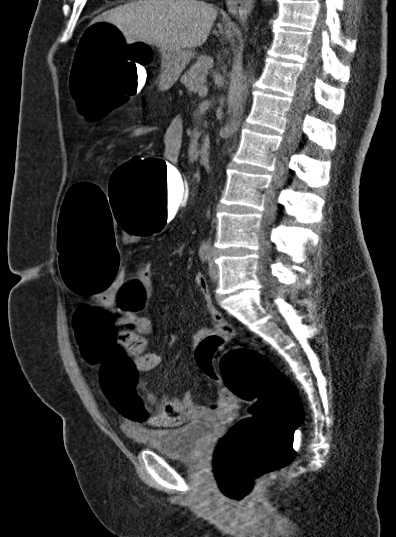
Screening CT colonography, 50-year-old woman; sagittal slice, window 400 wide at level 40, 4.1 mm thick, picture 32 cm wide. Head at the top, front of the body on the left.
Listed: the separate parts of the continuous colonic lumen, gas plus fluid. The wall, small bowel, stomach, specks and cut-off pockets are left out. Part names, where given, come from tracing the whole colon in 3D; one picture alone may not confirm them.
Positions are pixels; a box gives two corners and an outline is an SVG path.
Position: supine (lying on the back), as the fluid layers on the posterior side.
The plane lies in the midline. Colon lumen: 7 pieces.
Sigmoid colon at x1=58 y1=183 x2=118 y2=292: 4.7 cm wide, no fluid. Transverse colon near the splenic flexure at x1=71 y1=24 x2=150 y2=114: 4.5 cm wide, about 5% fluid, tagged (1020 HU), up to 9 mm deep, fluid at x1=135 y1=64 x2=145 y2=91. Cecum at x1=74 y1=309 x2=111 y2=360: 2.6 cm wide, filled with gas. Sigmoid colon at outline M120 358L126 360L133 368L135 378L131 391L133 397L140 405L141 415L139 417L124 412L108 394L104 384L106 364Z: 2.6 cm wide, gas only. Transverse colon at x1=109 y1=159 x2=183 y2=231: 5.3 cm wide, 20% of it is fluid, contrast-tagged, about 830 HU, up to 16 mm deep, fluid at x1=164 y1=161 x2=183 y2=221. Cecum at x1=119 y1=285 x2=143 y2=309: 1.9 cm wide, filled with gas. Rectum near the sigmoid colon at outline M241 350L261 357L288 382L298 400L301 421L293 430L300 433L298 449L289 461L251 478L247 492L232 497L223 490L217 476V449L241 421L255 417L251 409L260 401L258 396L239 395L224 379L223 359Z: 4.6 cm wide, a little fluid, contrast-tagged, about 950 HU, up to 8 mm deep, fluid at x1=291 y1=431 x2=300 y2=450.